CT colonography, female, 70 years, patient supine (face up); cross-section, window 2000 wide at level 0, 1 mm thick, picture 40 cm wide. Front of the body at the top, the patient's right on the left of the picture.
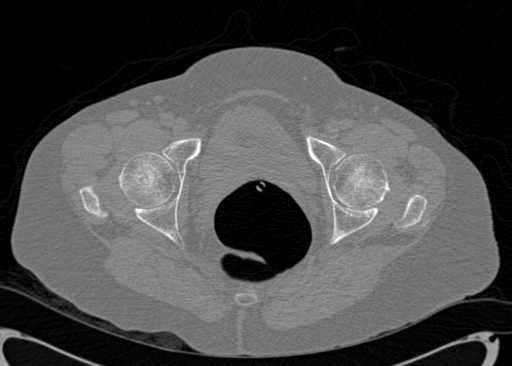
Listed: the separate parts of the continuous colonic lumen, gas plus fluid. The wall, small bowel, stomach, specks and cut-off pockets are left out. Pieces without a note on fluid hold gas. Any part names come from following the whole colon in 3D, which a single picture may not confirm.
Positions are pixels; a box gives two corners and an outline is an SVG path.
Level: about 14 cm below the top of the iliac crests. One piece of colon lumen.
Colonic loop, across the midline, at x1=215 y1=181 x2=310 y2=280: 5.3 cm wide.
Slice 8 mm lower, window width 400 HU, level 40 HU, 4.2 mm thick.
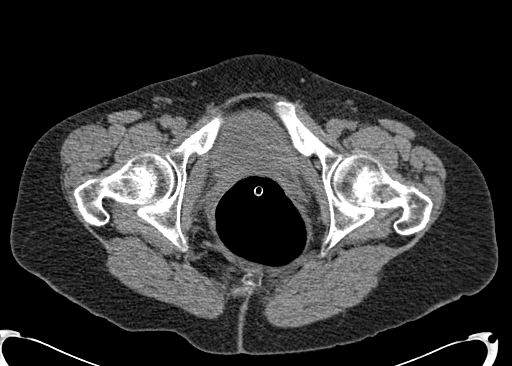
Colon lumen: one piece.
Colonic loop, across the midline, at x1=216 y1=178 x2=303 y2=263: 5.8 cm wide.
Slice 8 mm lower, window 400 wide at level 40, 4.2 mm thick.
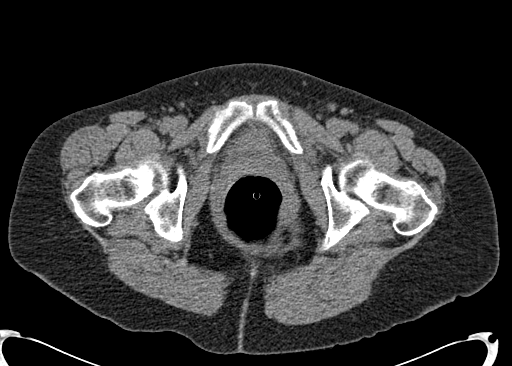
The open lumen of the colon shows in one place.
Rectum, near the midline, at x1=227 y1=178 x2=279 y2=234: 3.8 cm wide.